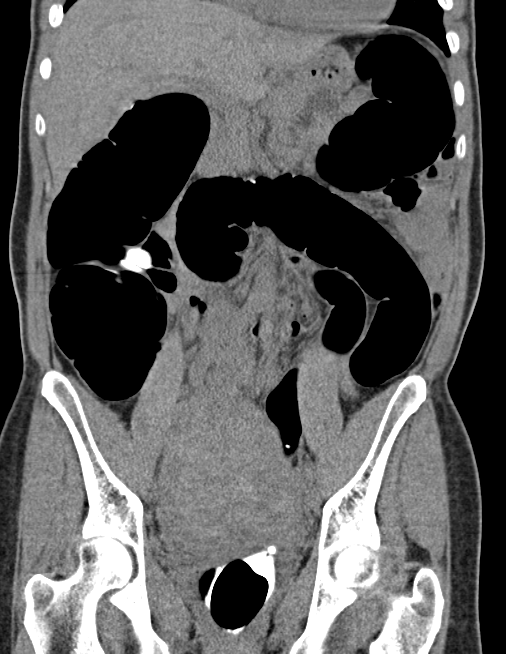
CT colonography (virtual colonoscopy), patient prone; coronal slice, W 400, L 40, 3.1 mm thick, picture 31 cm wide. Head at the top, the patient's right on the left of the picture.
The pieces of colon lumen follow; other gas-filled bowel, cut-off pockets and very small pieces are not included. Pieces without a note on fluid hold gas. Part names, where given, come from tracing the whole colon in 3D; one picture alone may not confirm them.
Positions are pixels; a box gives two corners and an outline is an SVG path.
The open lumen of the colon shows in 8 places.
1. Colon, on the patient's right: outline M167 95L196 99L208 119L205 140L179 190L160 216L136 214L148 223L146 233L136 242L116 243L117 255L113 259L88 256L53 263L49 255L50 215L69 176L74 170L79 171L85 155L104 141L117 147L118 142L110 134L127 112L130 114L139 103Z; 5.0 cm wide.
2. Colon, on the patient's right: x1=51 y1=268 x2=164 y2=397; 5.4 cm wide.
3. Colon, on the patient's right: x1=124 y1=251 x2=149 y2=268; 0.9 cm wide; filled with fluid, tagged bright, near 1150 HU.
4. Colon, across the midline: outline M287 175L292 180L312 181L366 215L398 245L424 283L429 312L426 332L408 365L378 383H362L354 375L351 362L368 336L379 305L392 301L390 295L376 297L369 293L347 269L314 259L306 244L302 248L292 246L268 222L254 217L245 225L237 221L226 223L228 230L235 227L242 231L246 242L232 251L237 263L224 276L210 277L196 271L180 250L178 213L193 185L222 179L255 185L260 180L273 183Z; 3.8 cm wide.
5. Rectum, near the midline: outline M260 553L270 557L273 568L271 581L263 575L259 576L264 578L267 585L262 602L244 623L235 627L225 626L216 619L212 604L205 601L203 581L214 570L220 569L222 572L236 561L246 564L258 576L245 559Z; 3.2 cm wide; about 15% fluid, tagged bright, near 800 HU, fluid at x1=245 y1=553 x2=273 y2=581.
6. Colon, on the patient's left: outline M290 372H293L294 400L299 424V434L294 444L289 440L287 442L283 429L277 425L267 408L269 397L276 391Z; 1.7 cm wide.
7. Colon, on the patient's left: outline M393 37L411 40L436 64L449 99L451 130L427 165L407 174L392 175L386 171L385 182L353 190L323 174L320 154L331 148V134L337 125L353 117L361 107L370 102L391 106L394 103L389 96H378L373 88L375 77L363 76L357 68L359 57L367 48Z; 4.2 cm wide.
8. Colon, on the patient's left: x1=319 y1=273 x2=363 y2=348; 1.9 cm wide.